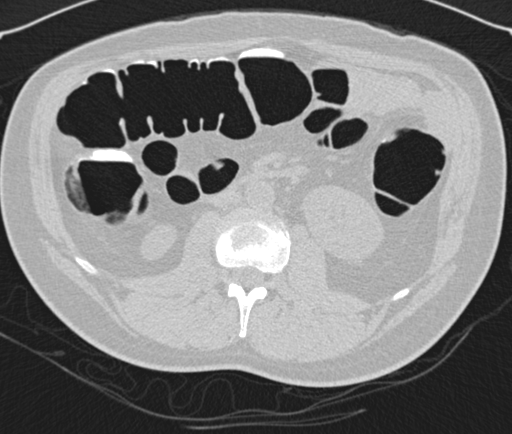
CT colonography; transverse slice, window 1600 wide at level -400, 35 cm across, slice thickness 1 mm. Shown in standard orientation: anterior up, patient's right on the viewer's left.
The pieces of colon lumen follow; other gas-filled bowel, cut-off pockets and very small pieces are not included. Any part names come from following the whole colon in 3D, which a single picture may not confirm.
In pixels: boxes by their left, top, right and bottom edges, outlines as x,y pairs in turn, points as (x, y).
The fluid lies against the front wall of the bowel, so the patient is prone.
The slice lies about 8 cm above the iliac crests. The open lumen of the colon shows in 5 places.
1. Transverse colon, on the patient's right: (l=57, t=58, r=254, b=147); 3.8 cm wide; gas, with bright residue at its wall.
2. Ascending colon, on the patient's right: (l=78, t=149, r=141, b=214); 3.8 cm wide; about 15% fluid, tagged bright, near 710 HU, up to 10 mm deep, fluid at (l=88, t=149, r=130, b=163).
3. Transverse colon, near the midline: (l=239, t=49, r=311, b=124); 3.8 cm wide; 10% of it is fluid, tagged (550 HU), up to 8 mm deep, fluid at (l=240, t=49, r=283, b=59).
4. Descending colon, on the patient's left: (l=374, t=130, r=444, b=203); 4.0 cm wide; no fluid.
5. Descending colon, on the patient's left: outline (376,193,399,204,404,205,407,208,397,215,384,212,378,205,376,200); 1.0 cm wide; gas only.